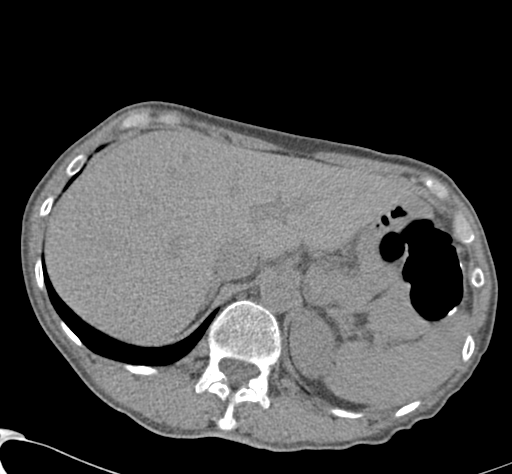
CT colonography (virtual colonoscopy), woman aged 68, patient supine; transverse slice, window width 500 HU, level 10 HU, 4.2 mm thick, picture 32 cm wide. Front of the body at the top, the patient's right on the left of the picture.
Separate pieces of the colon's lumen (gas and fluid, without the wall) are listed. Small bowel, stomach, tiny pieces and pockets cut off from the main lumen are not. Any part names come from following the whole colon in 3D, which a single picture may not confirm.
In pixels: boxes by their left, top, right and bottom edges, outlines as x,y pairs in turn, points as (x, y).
Height: about 11 cm above the iliac crests. The open lumen of the colon shows in 2 places.
| Part | Side | Place | Width | Content |
| --- | --- | --- | --- | --- |
| transverse colon near the splenic flexure | on the patient's left | (l=382, t=234, r=402, b=257) | 1.2 cm | filled with gas |
| splenic flexure | on the patient's left | (l=403, t=221, r=461, b=318) | 3.2 cm | filled with gas |